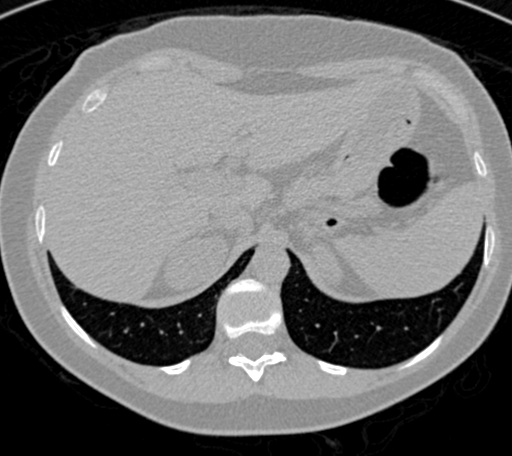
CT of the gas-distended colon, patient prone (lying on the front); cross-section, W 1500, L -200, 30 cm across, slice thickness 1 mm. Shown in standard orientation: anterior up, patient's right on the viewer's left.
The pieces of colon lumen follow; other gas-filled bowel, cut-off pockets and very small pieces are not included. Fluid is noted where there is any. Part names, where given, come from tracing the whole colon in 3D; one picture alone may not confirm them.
Boxes give (left top right bottom), outlines (x y x y ...) and points (x y), in pixels.
The slice lies about 15 cm above the iliac crests. One piece of colon lumen.
Splenic flexure, on the patient's left, at (378 149 428 205): 2.3 cm wide.